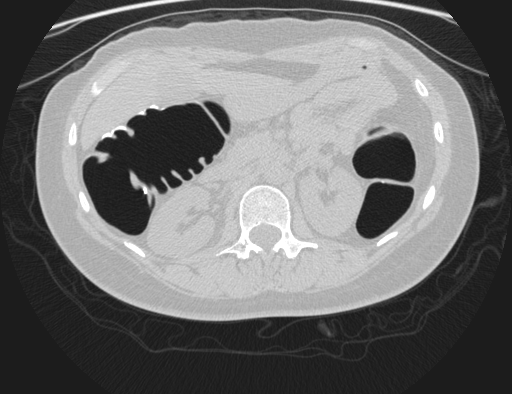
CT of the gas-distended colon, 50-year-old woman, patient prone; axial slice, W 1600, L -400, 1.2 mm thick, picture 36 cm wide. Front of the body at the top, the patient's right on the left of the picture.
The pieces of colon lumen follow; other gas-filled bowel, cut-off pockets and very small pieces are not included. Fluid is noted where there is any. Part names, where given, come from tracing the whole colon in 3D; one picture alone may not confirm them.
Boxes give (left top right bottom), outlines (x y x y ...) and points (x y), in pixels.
Height: about 10 cm above the iliac crests. Colon lumen: 4 pieces.
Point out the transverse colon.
On the patient's right, outline (206 102 210 102 219 106 225 113 229 124 227 132 223 129 218 120 205 105), 0.8 cm wide; on the patient's left, (353 136 414 181), 2.9 cm wide.
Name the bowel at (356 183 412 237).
Descending colon, 2.8 cm wide.
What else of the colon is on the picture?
Hepatic flexure running into the ascending colon, on the patient's right, outline (187 104 203 110 222 136 222 145 208 163 204 156 199 156 197 161 202 168 196 173 189 167 188 179 172 168 171 175 181 182 174 187 161 175 166 187 162 192 130 168 131 186 141 189 150 209 153 200 153 205 141 232 125 232 98 212 84 180 83 166 91 157 99 164 111 157 96 147 106 138 116 139 116 131 132 138 135 131 128 125 132 118 145 116 148 109 162 111), 4.2 cm wide, gas-filled; some tagged residue lies along the wall.